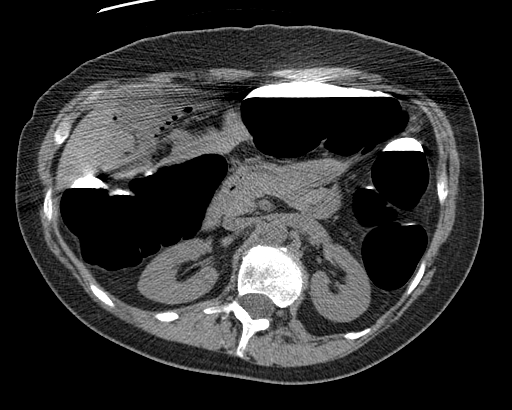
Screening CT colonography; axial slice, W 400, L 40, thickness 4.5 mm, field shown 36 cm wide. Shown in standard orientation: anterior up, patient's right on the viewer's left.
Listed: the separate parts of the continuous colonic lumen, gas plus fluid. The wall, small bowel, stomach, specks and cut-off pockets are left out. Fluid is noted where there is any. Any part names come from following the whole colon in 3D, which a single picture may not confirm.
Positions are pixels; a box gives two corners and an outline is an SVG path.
Patient prone: fluid settles along the anterior wall.
Height: about 11 cm above the iliac crests. The open lumen of the colon shows in 5 places.
1. Stretch from the transverse colon to the ascending colon, on the patient's right: outline M203 156H218L226 167L191 235L181 234L167 244L159 241L158 248L145 255L137 245L140 260L135 264L107 268L99 258L90 261L85 257L81 238L62 213L67 187L90 177L101 182L107 202L118 191L127 192L133 200L138 193L136 182Z; 4.6 cm wide; 5% of it is fluid, contrast-tagged, about 1440 HU, up to 10 mm deep, fluid at x1=66 y1=177 x2=102 y2=190 and x1=116 y1=191 x2=128 y2=196.
2. Transverse colon, on the patient's left: x1=242 y1=82 x2=399 y2=156; 5.0 cm wide; about 20% fluid, tagged bright, near 940 HU, up to 13 mm deep, fluid at x1=246 y1=82 x2=390 y2=100.
3. Splenic flexure, on the patient's left: x1=359 y1=191 x2=392 y2=223; 1.5 cm wide.
4. Descending colon running into the splenic flexure, on the patient's left: x1=363 y1=225 x2=425 y2=288; 3.8 cm wide.
5. Transverse colon, on the patient's left: x1=373 y1=138 x2=427 y2=207; 3.7 cm wide; fluid fills about 15%, tagged (2260 HU), up to 11 mm deep, fluid at x1=386 y1=138 x2=421 y2=152.